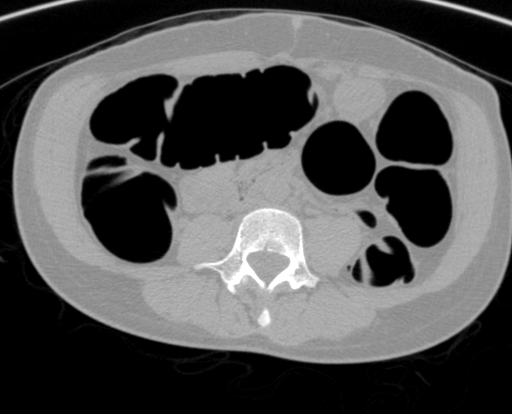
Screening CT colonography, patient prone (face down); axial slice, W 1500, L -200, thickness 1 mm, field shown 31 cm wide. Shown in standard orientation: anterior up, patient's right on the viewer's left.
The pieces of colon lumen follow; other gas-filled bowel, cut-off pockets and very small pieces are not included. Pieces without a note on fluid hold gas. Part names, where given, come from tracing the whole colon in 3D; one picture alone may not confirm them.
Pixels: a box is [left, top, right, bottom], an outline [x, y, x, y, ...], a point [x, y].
Height: about 3 cm above the iliac crests. The open lumen of the colon shows in 7 places.
| Part | Side | Place | Width |
| --- | --- | --- | --- |
| ascending colon | on the patient's right | [82, 173, 175, 261] | 4.3 cm |
| ascending colon | on the patient's right | [89, 157, 123, 167] | 0.6 cm |
| transverse colon | on the patient's right | [90, 66, 316, 168] | 4.7 cm |
| sigmoid colon | on the patient's left | [302, 121, 374, 194] | 4.0 cm |
| descending colon | on the patient's left | outline [387, 237, 397, 239, 404, 246, 410, 263, 412, 277, 405, 281, 405, 276, 401, 275, 387, 284, 377, 285, 373, 283, 374, 272, 367, 259, 367, 250, 374, 246, 380, 252, 391, 255, 393, 249, 386, 241, 385, 238] | 1.6 cm |
| sigmoid colon | on the patient's left | [375, 167, 450, 246] | 3.5 cm |
| transverse colon | on the patient's left | [377, 91, 451, 163] | 3.8 cm |